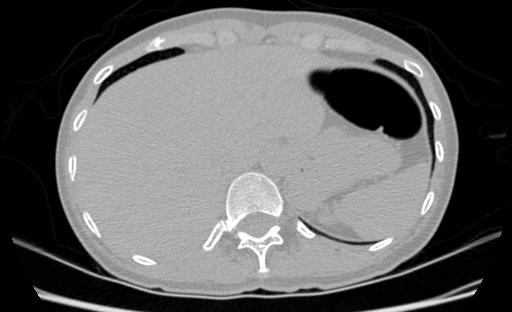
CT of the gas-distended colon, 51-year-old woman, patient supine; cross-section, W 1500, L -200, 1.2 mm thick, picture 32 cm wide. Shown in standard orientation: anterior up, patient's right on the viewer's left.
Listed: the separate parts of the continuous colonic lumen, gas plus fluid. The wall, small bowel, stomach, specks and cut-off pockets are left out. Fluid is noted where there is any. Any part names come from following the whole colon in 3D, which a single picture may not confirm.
In pixels: boxes by their left, top, right and bottom edges, outlines as x,y pairs in turn, points as (x, y).
Height: about 14 cm above the top of the iliac crests. The open lumen of the colon shows in one place.
Splenic flexure, on the patient's left, at outline (342,69,376,73,399,85,418,109,418,129,411,136,395,137,384,132,382,124,370,129,338,112,324,92,313,85,311,77,314,73): 3.4 cm wide.